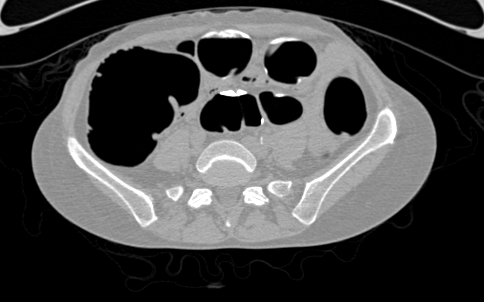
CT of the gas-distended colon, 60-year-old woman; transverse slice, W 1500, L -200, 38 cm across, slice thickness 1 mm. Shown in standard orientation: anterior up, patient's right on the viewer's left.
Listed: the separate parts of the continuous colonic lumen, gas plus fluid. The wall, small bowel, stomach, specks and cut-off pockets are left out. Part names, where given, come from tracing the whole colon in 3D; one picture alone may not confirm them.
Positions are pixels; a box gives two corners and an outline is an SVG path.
Patient prone (lying on the front): fluid settles along the front wall.
The slice lies about 2 cm below the top of the iliac crests. Colon lumen: 6 pieces.
1. Cecum, on the patient's right: x1=88 y1=47 x2=199 y2=165; 5.9 cm wide; gas only.
2. Transverse colon, near the midline: x1=198 y1=30 x2=251 y2=76; 3.2 cm wide; fluid fills about 15%, tagged (520 HU), up to 8 mm deep, fluid at x1=203 y1=30 x2=248 y2=39.
3. Sigmoid colon, near the midline: x1=200 y1=91 x2=260 y2=131; 2.6 cm wide; 5% of it is fluid, tagged (1800 HU), up to 5 mm deep, fluid at x1=222 y1=91 x2=245 y2=96.
4. Sigmoid colon, on the patient's left: x1=260 y1=92 x2=301 y2=123; 2.0 cm wide; gas only.
5. Transverse colon, on the patient's left: x1=265 y1=38 x2=315 y2=82; 2.7 cm wide; gas-filled; some tagged residue lies along the wall.
6. Junction of the sigmoid and descending colon, on the patient's left: x1=324 y1=77 x2=365 y2=134; 3.2 cm wide; no fluid.
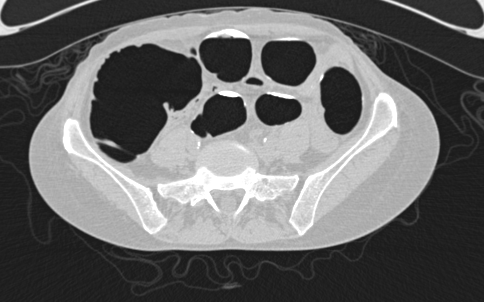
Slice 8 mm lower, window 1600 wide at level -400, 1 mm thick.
Colon lumen: 6 pieces.
1. Cecum, on the patient's right: x1=90 y1=44 x2=201 y2=161; 5.4 cm wide; gas only.
2. Sigmoid colon, near the midline: x1=191 y1=91 x2=245 y2=136; 3.0 cm wide; fluid fills about 5%, tagged bright, near 2220 HU, up to 5 mm deep, fluid at x1=220 y1=91 x2=237 y2=97.
3. Transverse colon, near the midline: x1=200 y1=30 x2=251 y2=81; 3.4 cm wide; 10% of it is fluid, tagged bright, near 810 HU, up to 7 mm deep, fluid at x1=208 y1=30 x2=247 y2=38.
4. Sigmoid colon, on the patient's left: x1=256 y1=94 x2=300 y2=124; 2.2 cm wide; gas-filled; some tagged residue lies along the wall.
5. Transverse colon, on the patient's left: x1=262 y1=38 x2=315 y2=85; 3.5 cm wide; gas-filled, no fluid.
6. Junction of the sigmoid and descending colon, on the patient's left: x1=321 y1=67 x2=361 y2=133; 3.1 cm wide; gas only.
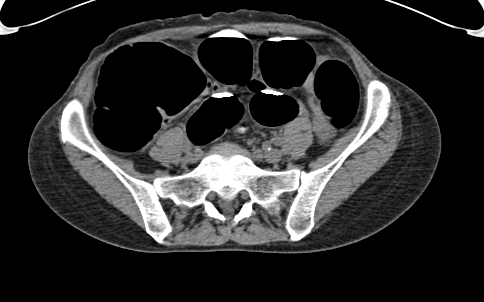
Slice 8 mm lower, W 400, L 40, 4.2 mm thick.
Colon lumen: 6 pieces.
1. Cecum, on the patient's right: x1=95 y1=44 x2=204 y2=149; 5.1 cm wide; gas-filled, no fluid.
2. Sigmoid colon, near the midline: outline M220 93L229 94L230 97L235 98L240 105V112L230 125L227 123L223 125L220 134L205 142L198 143L190 137L187 130L188 123L205 102L214 98L215 94Z; 2.4 cm wide; 5% of it is fluid, contrast-tagged, about 1740 HU, up to 5 mm deep, fluid at x1=214 y1=93 x2=229 y2=98.
3. Transverse colon, near the midline: x1=199 y1=30 x2=251 y2=83; 3.7 cm wide; fluid fills about 10%, tagged bright, near 900 HU, up to 7 mm deep, fluid at x1=212 y1=30 x2=243 y2=38.
4. Sigmoid colon, on the patient's left: x1=251 y1=93 x2=297 y2=124; 2.3 cm wide; gas-filled; some tagged residue lies along the wall.
5. Transverse colon, on the patient's left: x1=260 y1=38 x2=314 y2=86; 3.6 cm wide; gas only.
6. Junction of the sigmoid and descending colon, on the patient's left: x1=316 y1=62 x2=357 y2=123; 2.8 cm wide; no fluid.